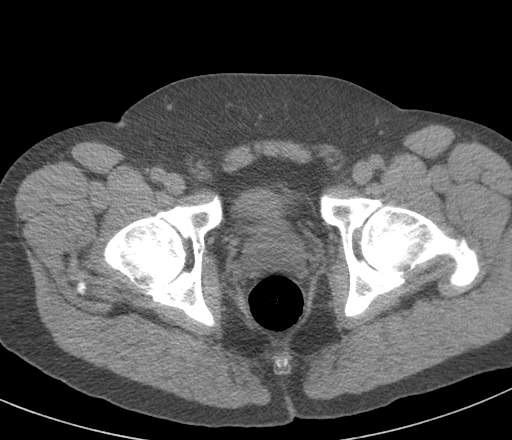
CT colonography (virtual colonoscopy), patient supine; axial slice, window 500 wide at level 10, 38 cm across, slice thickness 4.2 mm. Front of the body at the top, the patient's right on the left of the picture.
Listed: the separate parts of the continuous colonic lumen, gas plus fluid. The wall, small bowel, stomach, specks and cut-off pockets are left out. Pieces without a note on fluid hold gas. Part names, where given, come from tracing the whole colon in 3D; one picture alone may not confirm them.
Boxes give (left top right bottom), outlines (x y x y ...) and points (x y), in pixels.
Height: about 15 cm below the top of the iliac crests. The open lumen of the colon shows in one place.
Rectum, near the midline, at (250 279 301 328): 3.5 cm wide.
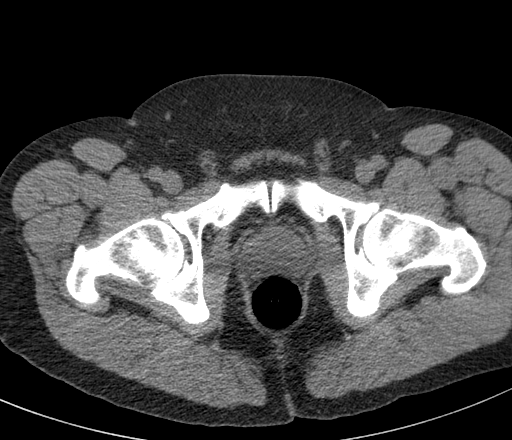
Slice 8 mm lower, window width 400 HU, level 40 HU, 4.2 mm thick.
Colon lumen: one piece.
Rectum at (254 280 299 325): 3.2 cm wide.
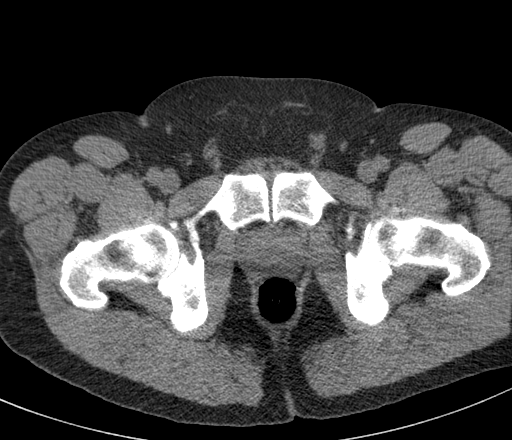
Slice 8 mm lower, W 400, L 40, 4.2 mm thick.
The open lumen of the colon shows in one place.
Rectum at outline (274 280 279 282 286 282 293 286 293 291 291 292 290 298 291 307 285 313 287 314 282 317 272 317 268 315 268 313 264 310 265 305 263 304 264 301 262 296 262 287 267 282): 2.1 cm wide.